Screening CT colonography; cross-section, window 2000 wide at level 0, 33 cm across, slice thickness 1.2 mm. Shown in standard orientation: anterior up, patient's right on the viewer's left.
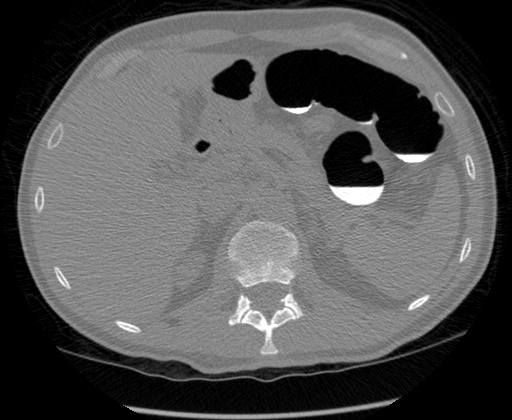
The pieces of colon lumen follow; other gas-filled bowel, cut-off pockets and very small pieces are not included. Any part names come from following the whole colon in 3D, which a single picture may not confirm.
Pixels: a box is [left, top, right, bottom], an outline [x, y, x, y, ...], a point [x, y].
Patient supine: fluid settles along the back wall.
The slice lies about 12 cm above the iliac crests. Colon lumen: 2 pieces.
1. Splenic flexure running into the transverse colon, on the patient's left: outline [316, 49, 349, 56, 415, 87, 416, 97, 428, 100, 442, 128, 430, 155, 420, 161, 399, 158, 381, 138, 375, 111, 370, 122, 363, 123, 314, 98, 309, 108, 299, 113, 278, 104, 267, 86, 266, 73, 271, 62, 287, 53]; 3.8 cm wide; 5% of it is fluid, tagged bright, near 2130 HU, up to 7 mm deep, fluid at [284, 104, 309, 113] and [396, 151, 430, 161].
2. Descending colon near the splenic flexure, on the patient's left: [323, 132, 383, 205]; 2.8 cm wide; about 25% fluid, contrast-tagged, about 1140 HU, up to 14 mm deep, fluid at [330, 184, 383, 205].
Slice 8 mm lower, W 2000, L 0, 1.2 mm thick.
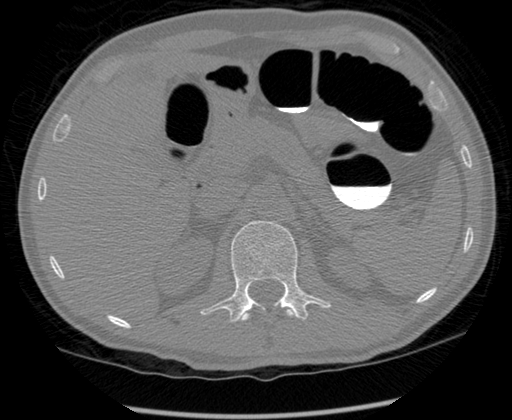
The open lumen of the colon shows in 5 places.
1. Hepatic flexure, on the patient's right: [166, 85, 207, 145]; 2.6 cm wide; gas-filled, no fluid.
2. Transverse colon, near the midline: [259, 50, 311, 112]; 3.3 cm wide; fluid fills about 5%, tagged (2090 HU), up to 5 mm deep, fluid at [277, 105, 307, 112].
3. Splenic flexure running into the transverse colon, on the patient's left: outline [322, 51, 333, 52, 335, 60, 346, 53, 387, 67, 419, 90, 421, 98, 417, 104, 426, 107, 431, 121, 423, 145, 417, 150, 397, 149, 382, 135, 382, 119, 374, 131, 369, 131, 326, 103, 318, 92]; 3.9 cm wide; about 5% fluid, contrast-tagged, about 1670 HU, fluid at [348, 116, 378, 131].
4. Descending colon near the splenic flexure, on the patient's left: [327, 155, 390, 209]; 3.5 cm wide; 45% of it is fluid, contrast-tagged, about 1200 HU, up to 18 mm deep, fluid at [331, 182, 390, 209].
5. Descending colon near the splenic flexure, on the patient's left: [333, 144, 352, 154]; 0.6 cm wide; gas only.
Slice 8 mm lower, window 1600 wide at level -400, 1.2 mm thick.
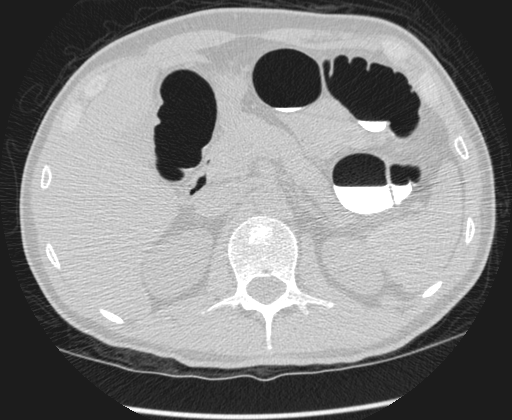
4 separate pieces of colon lumen.
1. Hepatic flexure, on the patient's right: [155, 70, 215, 179]; 3.5 cm wide; gas-filled, no fluid.
2. Transverse colon, near the midline: [253, 49, 320, 111]; 3.9 cm wide; a little fluid, tagged bright, near 1460 HU, up to 3 mm deep, fluid at [276, 107, 298, 111].
3. Transverse colon near the splenic flexure, on the patient's left: outline [339, 56, 344, 56, 349, 64, 355, 58, 363, 59, 366, 71, 372, 64, 378, 64, 405, 78, 409, 91, 415, 93, 419, 101, 417, 121, 407, 135, 397, 134, 388, 119, 380, 130, 363, 127, 331, 93, 324, 63, 328, 63, 330, 78]; 3.6 cm wide; 5% of it is fluid, tagged bright, near 2310 HU, up to 8 mm deep, fluid at [359, 119, 385, 131].
4. Descending colon near the splenic flexure, on the patient's left: [333, 154, 418, 213]; 3.4 cm wide; fluid fills about 50%, contrast-tagged, about 1150 HU, up to 22 mm deep, fluid at [334, 181, 412, 213].